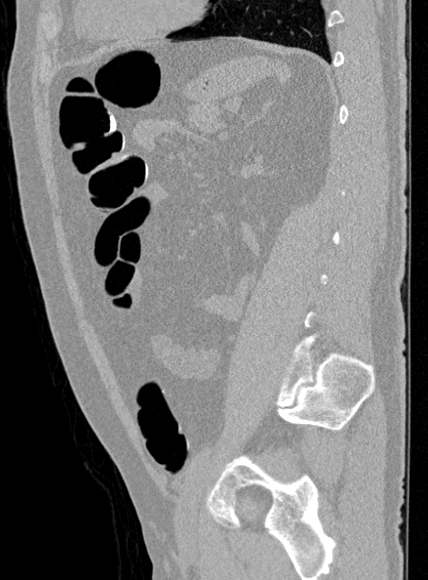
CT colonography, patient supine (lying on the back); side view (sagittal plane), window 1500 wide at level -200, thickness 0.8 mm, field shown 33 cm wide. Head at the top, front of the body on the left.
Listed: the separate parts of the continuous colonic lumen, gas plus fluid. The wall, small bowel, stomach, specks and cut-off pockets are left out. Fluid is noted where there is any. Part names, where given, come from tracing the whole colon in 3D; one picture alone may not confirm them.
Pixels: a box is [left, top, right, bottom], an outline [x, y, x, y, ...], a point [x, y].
The plane lies 5 cm left of the midline. The open lumen of the colon shows in 5 places.
Transverse colon at [60, 96, 124, 172]: 3.4 cm wide, about 5% fluid, tagged bright, near 1750 HU, up to 6 mm deep, fluid at [108, 114, 115, 131] and [121, 135, 124, 148]. Transverse colon at [67, 78, 93, 91]: 1.1 cm wide. Transverse colon at [89, 157, 144, 207]: 2.8 cm wide, gas-filled; some tagged residue lies along the wall. Transverse colon at [95, 51, 159, 107]: 4.2 cm wide. Sigmoid colon at outline [148, 383, 154, 383, 159, 388, 177, 424, 177, 432, 182, 434, 185, 442, 185, 458, 180, 468, 174, 471, 167, 469, 165, 463, 158, 462, 151, 454, 146, 445, 148, 439, 144, 437, 139, 424, 138, 413, 142, 407, 137, 399, 139, 390]: 2.7 cm wide.